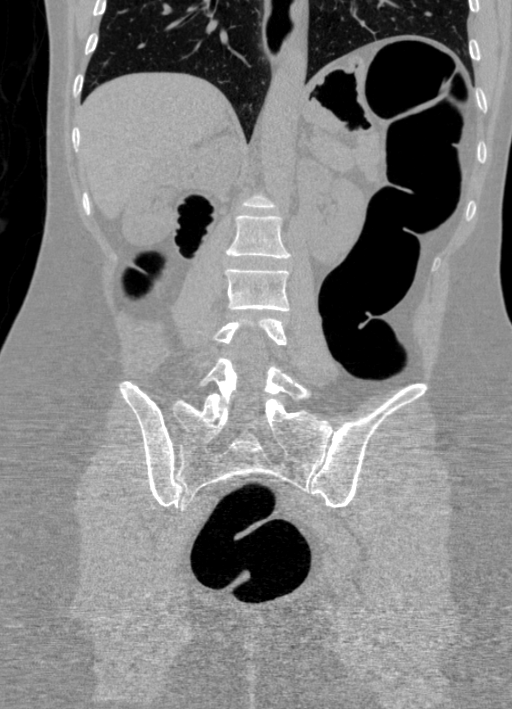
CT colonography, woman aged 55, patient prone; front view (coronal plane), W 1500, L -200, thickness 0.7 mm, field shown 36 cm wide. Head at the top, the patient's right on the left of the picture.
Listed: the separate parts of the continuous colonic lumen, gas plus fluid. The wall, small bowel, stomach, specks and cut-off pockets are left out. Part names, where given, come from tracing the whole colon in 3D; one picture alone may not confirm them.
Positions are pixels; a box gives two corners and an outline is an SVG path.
The open lumen of the colon shows in 6 places.
1. Colonic loop, on the patient's right: x1=124 y1=269 x2=149 y2=295; 1.5 cm wide; gas only.
2. Colonic loop, on the patient's right: x1=136 y1=254 x2=161 y2=273; 1.3 cm wide; no fluid.
3. Colonic loop, across the midline: outline M250 485L269 490L274 504L267 516L236 532L232 540L239 541L269 521L282 520L298 531L309 551V566L302 582L290 592L258 602L240 600L234 593L251 578L247 568L222 587H212L199 581L191 561L195 541L217 505L224 497Z; 4.4 cm wide; filled with gas.
4. Colonic loop, on the patient's left: outline M442 101L456 110L462 123L458 140L450 143L456 151L460 178L457 202L447 218L432 229L417 232L402 226L404 232L417 239L419 247L410 285L385 312L373 314L366 310L367 318L356 327L361 330L373 319L386 323L404 353L403 365L387 377H359L335 359L329 348L319 311L320 291L328 275L357 243L373 196L386 187L414 194L412 189L388 179L390 125Z; 4.8 cm wide; no fluid.
5. Colonic loop, on the patient's left: x1=366 y1=41 x2=454 y2=117; 4.6 cm wide; gas only.
6. Colonic loop, on the patient's left: x1=451 y1=74 x2=465 y2=99; 0.9 cm wide; no fluid.